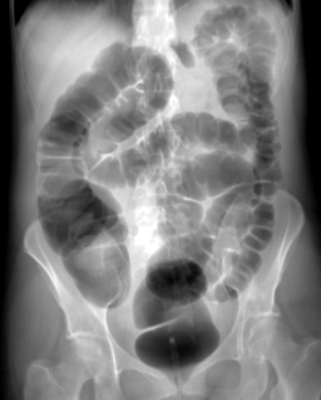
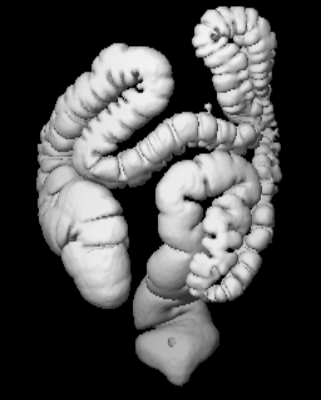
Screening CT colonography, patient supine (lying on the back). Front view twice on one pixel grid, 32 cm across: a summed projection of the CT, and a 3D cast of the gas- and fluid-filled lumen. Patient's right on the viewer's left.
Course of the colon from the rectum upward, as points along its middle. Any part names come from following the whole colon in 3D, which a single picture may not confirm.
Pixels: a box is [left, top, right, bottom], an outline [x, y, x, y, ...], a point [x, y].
Rectum: [182, 377] -> [189, 345] -> [182, 318] -> [167, 307].
Rectosigmoid region: [167, 307] -> [162, 289] -> [185, 280].
Sigmoid colon: [185, 280] -> [171, 268] -> [194, 244] -> [176, 215] -> [180, 181] -> [216, 171] -> [244, 183] -> [231, 212] -> [222, 234] -> [205, 264] -> [205, 293] -> [235, 286] -> [247, 265] -> [254, 247].
Junction of the sigmoid and descending colon: [254, 247] -> [268, 223] -> [263, 208] -> [267, 188].
Descending colon: [267, 188] -> [266, 161] -> [267, 130] -> [259, 98] -> [256, 77] -> [258, 41].
Splenic flexure: [258, 41] -> [229, 20] -> [207, 44].
Transverse colon: [207, 44] -> [230, 70] -> [236, 102] -> [250, 130] -> [224, 134] -> [189, 127] -> [156, 147] -> [126, 169] -> [91, 163] -> [107, 133] -> [139, 110] -> [157, 81].
Right colic (hepatic) flexure: [157, 81] -> [129, 64] -> [102, 87].
Ascending colon: [102, 87] -> [78, 114] -> [65, 137] -> [64, 169] -> [62, 201] -> [68, 221].
Cecum-ascending junction: [68, 221] -> [93, 224].
Cecum: [93, 224] -> [99, 262] -> [103, 270].
The colon measures 186 cm along its middle. It holds 1,940 mL of gas and 150 mL of fluid. Most fluid lies in the ascending colon (90 mL). The lumen is widest in the cecum (5.0 cm). The splenic flexure is 16 cm and the hepatic flexure 12 cm above the top of the iliac crests.